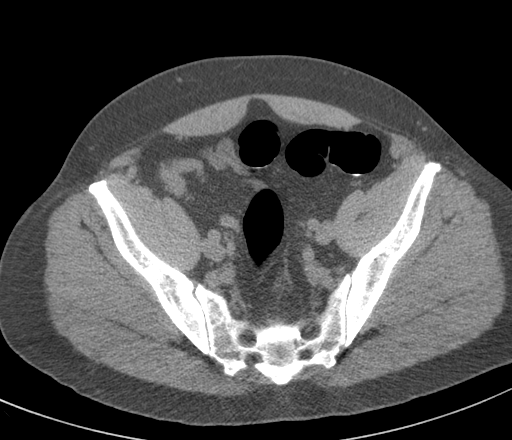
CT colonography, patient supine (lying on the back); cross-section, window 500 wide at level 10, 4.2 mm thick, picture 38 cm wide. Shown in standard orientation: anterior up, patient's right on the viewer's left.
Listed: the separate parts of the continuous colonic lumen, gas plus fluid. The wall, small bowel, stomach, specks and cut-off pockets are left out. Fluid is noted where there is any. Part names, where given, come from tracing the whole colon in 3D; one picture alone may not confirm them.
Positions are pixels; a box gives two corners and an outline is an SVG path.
Height: about 9 cm below the iliac crests. The open lumen of the colon shows in 3 places.
1. Sigmoid colon, near the midline: x1=240 y1=122 x2=278 y2=165; 2.5 cm wide.
2. Sigmoid colon near the rectum, near the midline: x1=245 y1=193 x2=282 y2=256; 2.8 cm wide.
3. Sigmoid colon, on the patient's left: x1=287 y1=131 x2=378 y2=174; 2.7 cm wide.